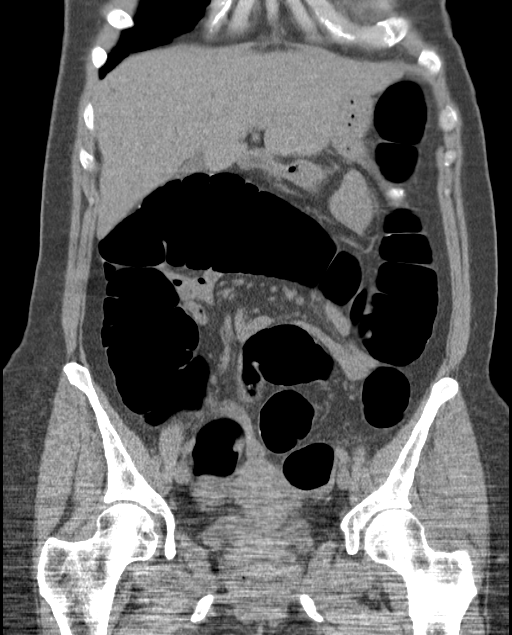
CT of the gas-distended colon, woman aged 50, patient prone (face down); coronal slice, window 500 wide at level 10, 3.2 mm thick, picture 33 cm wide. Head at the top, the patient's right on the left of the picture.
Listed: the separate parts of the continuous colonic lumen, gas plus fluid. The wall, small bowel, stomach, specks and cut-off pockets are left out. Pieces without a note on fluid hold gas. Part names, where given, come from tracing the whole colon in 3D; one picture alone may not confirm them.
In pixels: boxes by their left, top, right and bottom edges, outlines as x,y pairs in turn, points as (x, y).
The open lumen of the colon shows in 14 places.
1. Transverse colon running into the hepatic flexure, across the midline: outline (222,174,236,176,244,186,255,187,257,194,275,197,321,229,334,252,315,283,264,271,214,269,212,264,194,268,189,267,187,259,173,264,168,262,169,244,163,236,159,237,163,258,154,264,116,262,101,253,101,243,125,219,139,212,154,192,174,181,181,189,183,181,195,175,205,175,206,185,210,186,213,176); 5.5 cm wide.
2. Ascending colon, on the patient's right: (l=103, t=269, r=205, b=422); 4.7 cm wide.
3. Cecum, on the patient's right: (l=194, t=423, r=236, b=472); 2.3 cm wide.
4. Sigmoid colon, near the midline: (l=244, t=326, r=330, b=384); 3.6 cm wide.
5. Sigmoid colon, near the midline: (l=261, t=392, r=311, b=452); 2.9 cm wide.
6. Sigmoid colon, on the patient's left: (l=284, t=444, r=331, b=487); 2.5 cm wide.
7. Transverse colon, on the patient's left: (l=321, t=254, r=358, b=301); 2.1 cm wide.
8. Transverse colon, on the patient's left: (l=352, t=296, r=362, b=318); 0.6 cm wide.
9. Junction of the sigmoid and descending colon, on the patient's left: (l=363, t=369, r=408, b=426); 2.8 cm wide.
10. Transverse colon, on the patient's left: (l=366, t=264, r=435, b=364); 3.6 cm wide.
11. Left colic (splenic) flexure, on the patient's left: (l=376, t=84, r=423, b=142); 3.1 cm wide.
12. Transverse colon near the left colic (splenic) flexure, on the patient's left: (l=379, t=144, r=413, b=178); 1.8 cm wide.
13. Transverse colon, on the patient's left: (l=382, t=236, r=429, b=262); 1.6 cm wide.
14. Transverse colon, on the patient's left: (l=388, t=215, r=416, b=231); 1.0 cm wide.